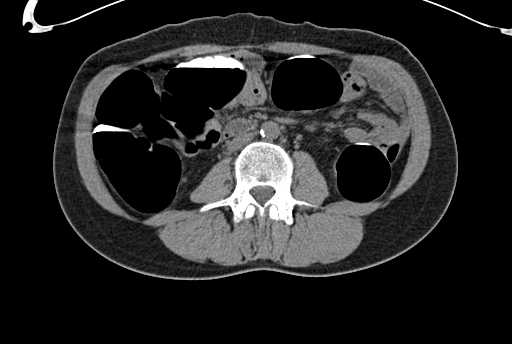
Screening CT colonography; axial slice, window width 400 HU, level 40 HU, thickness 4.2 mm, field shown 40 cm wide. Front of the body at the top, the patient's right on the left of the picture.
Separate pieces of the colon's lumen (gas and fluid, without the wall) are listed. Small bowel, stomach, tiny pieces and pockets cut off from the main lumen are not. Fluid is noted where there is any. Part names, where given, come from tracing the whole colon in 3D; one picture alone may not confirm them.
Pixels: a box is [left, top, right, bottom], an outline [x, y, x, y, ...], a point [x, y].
Patient prone: fluid settles along the front wall.
The slice lies about 3 cm above the iliac crests. 6 separate pieces of colon lumen.
Ascending colon, on the patient's right, at outline [100, 124, 117, 127, 119, 133, 127, 133, 136, 141, 145, 140, 147, 153, 153, 154, 159, 146, 176, 155, 179, 174, 173, 195, 165, 206, 143, 210, 121, 194, 101, 164, 104, 156, 97, 157, 95, 153, 95, 129]: 4.4 cm wide, a little fluid, contrast-tagged, about 920 HU, up to 7 mm deep, fluid at [95, 124, 119, 132]. Transverse colon, on the patient's right, at [97, 72, 157, 126]: 3.3 cm wide. Ascending colon, on the patient's right, at [147, 122, 171, 137]: 1.1 cm wide. Cecum near the ascending colon, on the patient's right, at [163, 57, 243, 128]: 3.7 cm wide, 15% of it is fluid, tagged bright, near 840 HU, up to 11 mm deep, fluid at [178, 57, 241, 70]. Transverse colon, on the patient's left, at [273, 59, 340, 108]: 3.9 cm wide, gas, with bright residue at its wall. Descending colon, on the patient's left, at [337, 146, 388, 200]: 3.9 cm wide.